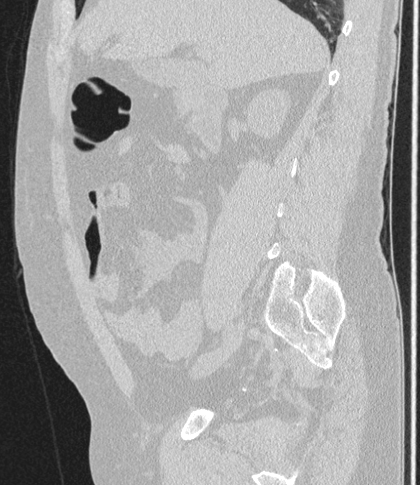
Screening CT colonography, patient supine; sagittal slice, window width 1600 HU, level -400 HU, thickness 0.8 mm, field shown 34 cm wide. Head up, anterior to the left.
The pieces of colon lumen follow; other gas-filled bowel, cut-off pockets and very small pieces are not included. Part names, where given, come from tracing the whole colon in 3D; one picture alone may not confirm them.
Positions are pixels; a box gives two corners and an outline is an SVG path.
The plane lies 5 cm right of the midline. The open lumen of the colon shows in 2 places.
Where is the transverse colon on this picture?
x1=72 y1=78 x2=130 y2=141, 3.5 cm wide, filled with gas; x1=75 y1=139 x2=93 y2=149, 0.6 cm wide, gas only.